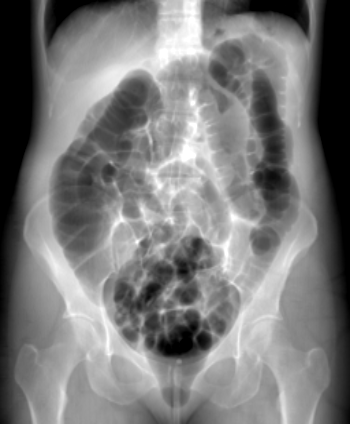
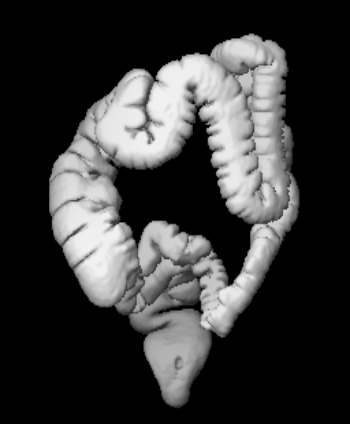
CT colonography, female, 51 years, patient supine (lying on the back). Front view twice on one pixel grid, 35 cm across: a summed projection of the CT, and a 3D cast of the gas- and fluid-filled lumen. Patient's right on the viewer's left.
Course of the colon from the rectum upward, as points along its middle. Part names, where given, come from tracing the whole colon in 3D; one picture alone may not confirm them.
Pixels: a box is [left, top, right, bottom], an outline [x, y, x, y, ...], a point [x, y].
Rectum: [169, 397], [167, 360], [186, 336], [180, 325].
Upper rectum or lowest sigmoid colon: [180, 325], [147, 316], [173, 298].
Sigmoid colon: [173, 298], [173, 279], [186, 260], [161, 272], [137, 293], [125, 292], [144, 260], [161, 234], [191, 251], [201, 248], [216, 276], [217, 309], [220, 320], [244, 289], [261, 255], [266, 241].
Sigmoid-descending junction: [266, 241], [271, 230], [286, 199], [282, 183].
Descending colon: [282, 183], [268, 172], [281, 143], [264, 110], [244, 78], [223, 61], [229, 57].
Splenic flexure: [229, 57], [256, 52], [271, 74], [267, 94].
Transverse colon: [267, 94], [267, 134], [269, 172], [266, 207], [239, 190], [233, 151], [227, 111], [207, 78], [174, 87], [172, 126], [150, 154], [121, 134], [121, 124].
Right colic (hepatic) flexure: [121, 124], [136, 90], [133, 106].
Ascending colon: [133, 106], [108, 127], [85, 161], [78, 193], [83, 201].
Upper cecum or lowest ascending colon: [83, 201], [86, 229].
Cecum: [86, 229], [106, 257].
Length along the centre, lowest rectum to cecum: 193 cm. Lumen volume: 2,000 mL gas, 50 mL fluid. Most fluid lies in the ascending colon (30 mL). The lumen is widest in the cecum (5.0 cm). Above the iliac crests, the splenic flexure rises 13 cm and the hepatic flexure 10 cm. The transverse colon reaches down to 2 cm below the iliac crests.